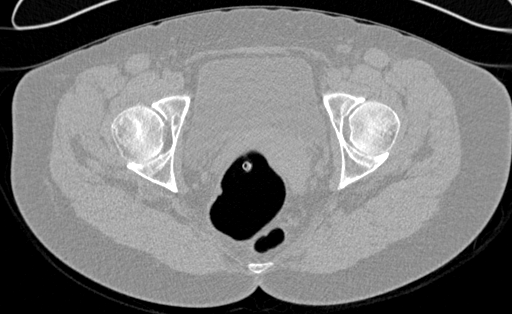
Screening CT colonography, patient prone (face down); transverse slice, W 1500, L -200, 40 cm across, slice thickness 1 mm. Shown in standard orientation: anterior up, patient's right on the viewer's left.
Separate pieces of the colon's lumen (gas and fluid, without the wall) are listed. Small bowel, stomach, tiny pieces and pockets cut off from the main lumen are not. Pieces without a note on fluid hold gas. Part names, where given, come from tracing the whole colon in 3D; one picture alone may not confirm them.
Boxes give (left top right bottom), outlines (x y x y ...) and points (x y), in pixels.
Height: about 14 cm below the iliac crests. 2 separate pieces of colon lumen.
1. Rectum, near the midline: (210 153 284 239); 4.7 cm wide.
2. Rectosigmoid region, near the midline: outline (276 229 280 229 282 231 282 240 274 246 267 248 266 250 258 251 255 248 256 242 260 238 266 237 270 232); 1.1 cm wide.